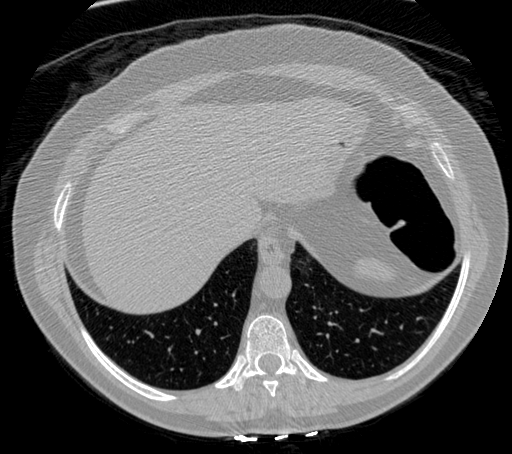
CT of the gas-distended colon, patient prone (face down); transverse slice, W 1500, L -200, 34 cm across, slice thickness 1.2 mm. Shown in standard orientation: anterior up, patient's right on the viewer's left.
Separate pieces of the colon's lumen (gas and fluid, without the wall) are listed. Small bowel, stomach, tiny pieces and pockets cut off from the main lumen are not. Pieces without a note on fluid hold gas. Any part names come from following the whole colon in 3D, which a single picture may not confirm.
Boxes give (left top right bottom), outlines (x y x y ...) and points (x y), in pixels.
Height: about 20 cm above the top of the iliac crests. The open lumen of the colon shows in one place.
| Part | Side | Place | Width |
| --- | --- | --- | --- |
| colonic loop | on the patient's left | outline (382 157 392 157 418 169 438 201 453 231 454 256 445 268 430 271 415 264 390 236 407 222 400 218 387 226 372 202 359 196 357 179 368 164) | 3.8 cm |